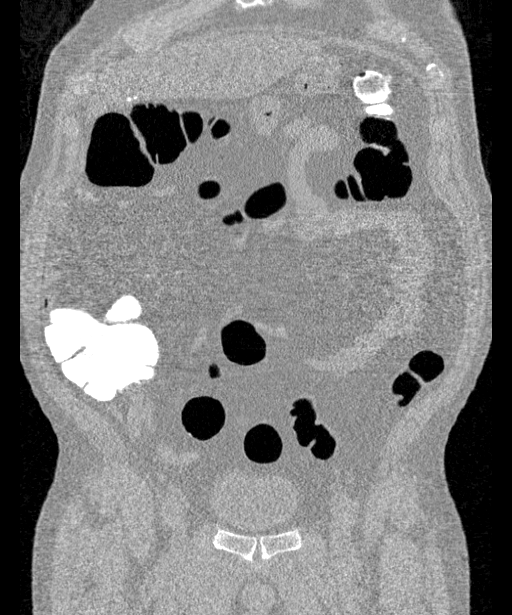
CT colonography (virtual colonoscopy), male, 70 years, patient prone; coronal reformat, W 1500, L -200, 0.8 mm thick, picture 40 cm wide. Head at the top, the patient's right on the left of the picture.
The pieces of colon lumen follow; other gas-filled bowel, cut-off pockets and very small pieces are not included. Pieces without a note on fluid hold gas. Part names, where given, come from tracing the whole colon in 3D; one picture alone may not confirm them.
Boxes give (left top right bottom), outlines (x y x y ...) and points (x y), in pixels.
The open lumen of the colon shows in 17 places.
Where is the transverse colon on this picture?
On the patient's right, (86 113 153 185), 4.1 cm wide; on the patient's right, outline (149 104 155 108 163 105 168 112 175 112 178 116 185 145 171 162 160 163 157 152 154 155 154 162 147 148 145 136 131 117 137 108 133 108 136 105 144 105 148 108), 2.8 cm wide; on the patient's right, (183 113 201 141), 1.4 cm wide; on the patient's right, (199 181 218 198), 1.2 cm wide; on the patient's right, (212 120 229 137), 1.1 cm wide; near the midline, (223 212 241 223), 0.5 cm wide; near the midline, (245 183 285 217), 2.1 cm wide; on the patient's left, (335 181 347 198), 0.8 cm wide; on the patient's left, (348 176 363 200), 0.6 cm wide; on the patient's left, outline (364 71 377 72 388 78 386 86 390 92 383 103 390 106 392 112 385 116 394 125 395 139 407 156 401 164 409 168 411 176 404 194 384 194 380 200 368 199 362 176 354 165 362 149 376 149 384 157 392 150 390 144 381 146 364 140 360 132 364 120 375 117 366 108 382 103 380 100 365 102 357 95 355 78), 3.0 cm wide, 30% of it is fluid, contrast-tagged, about 760 HU, fluid at (355 72 392 121).
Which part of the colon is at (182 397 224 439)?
Sigmoid colon, 3.2 cm wide.
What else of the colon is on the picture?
Cecum near the ascending colon, on the patient's right, (46 296 157 396), 5.3 cm wide, fluid-filled, almost no gas, tagged bright, near 950 HU.
Sigmoid colon, near the midline, (222 320 264 364), 2.8 cm wide.
Sigmoid colon near the rectum, near the midline, (244 425 281 463), 2.8 cm wide.
Sigmoid colon, on the patient's left, outline (304 399 313 410 313 424 315 426 321 425 334 441 332 452 325 458 316 456 312 451 311 449 317 441 315 438 312 438 306 445 302 445 294 428 298 416 292 414 291 410 295 408 295 402), 1.5 cm wide.
Sigmoid-descending junction, on the patient's left, outline (404 372 406 372 412 378 415 379 419 386 408 402 404 405 400 405 399 402 404 398 404 396 401 393 394 392 393 386 396 379 399 376 401 376), 1.5 cm wide.
Sigmoid-descending junction, on the patient's left, (409 351 443 381), 2.1 cm wide.